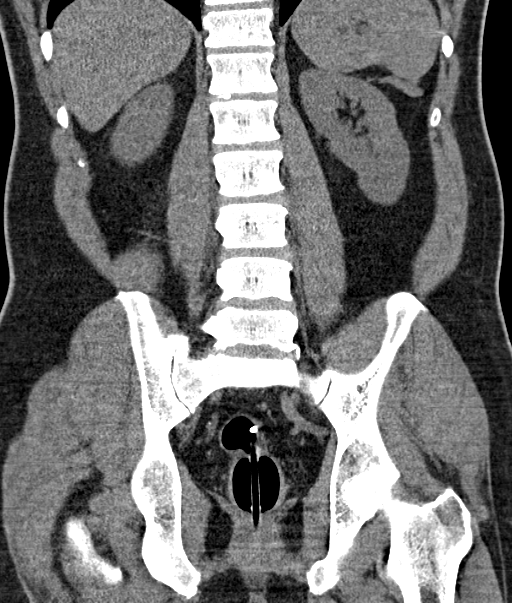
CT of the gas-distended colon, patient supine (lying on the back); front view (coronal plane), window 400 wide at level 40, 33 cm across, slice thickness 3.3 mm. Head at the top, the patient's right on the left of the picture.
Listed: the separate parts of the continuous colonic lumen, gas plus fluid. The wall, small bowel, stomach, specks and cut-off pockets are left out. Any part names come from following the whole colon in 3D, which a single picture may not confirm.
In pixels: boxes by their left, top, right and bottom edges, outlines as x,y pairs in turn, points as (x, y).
Colon lumen: 3 pieces.
1. Rectum, near the midline: (l=223, t=419, r=251, b=450); 1.5 cm wide; gas only.
2. Rectum, near the midline: (l=234, t=460, r=249, b=509); 1.0 cm wide; gas only.
3. Rectum, near the midline: (l=259, t=457, r=277, b=509); 1.1 cm wide; no fluid.